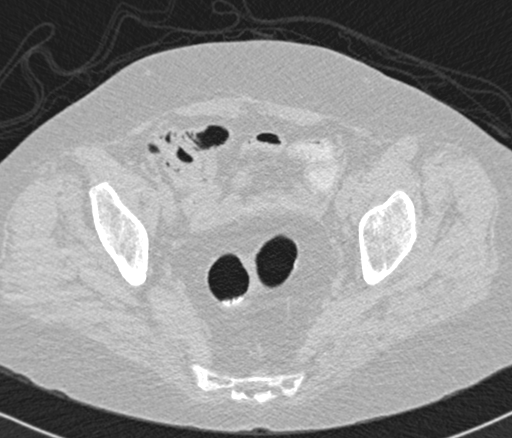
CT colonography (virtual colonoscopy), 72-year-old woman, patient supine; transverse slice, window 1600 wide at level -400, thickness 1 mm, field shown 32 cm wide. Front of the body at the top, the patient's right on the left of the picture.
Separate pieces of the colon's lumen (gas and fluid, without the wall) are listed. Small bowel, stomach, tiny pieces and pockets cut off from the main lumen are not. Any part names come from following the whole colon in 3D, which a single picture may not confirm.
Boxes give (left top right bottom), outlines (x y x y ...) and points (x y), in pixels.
Height: about 10 cm below the iliac crests. Colon lumen: 2 pieces.
| Part | Side | Place | Width | Content |
| --- | --- | --- | --- | --- |
| colonic loop | near the midline | (209 255 248 306) | 2.4 cm | 15% of it is fluid, contrast-tagged, about 270 HU, up to 8 mm deep, fluid at (220 294 242 306) |
| colonic loop | near the midline | (257 237 295 285) | 2.2 cm | filled with gas |